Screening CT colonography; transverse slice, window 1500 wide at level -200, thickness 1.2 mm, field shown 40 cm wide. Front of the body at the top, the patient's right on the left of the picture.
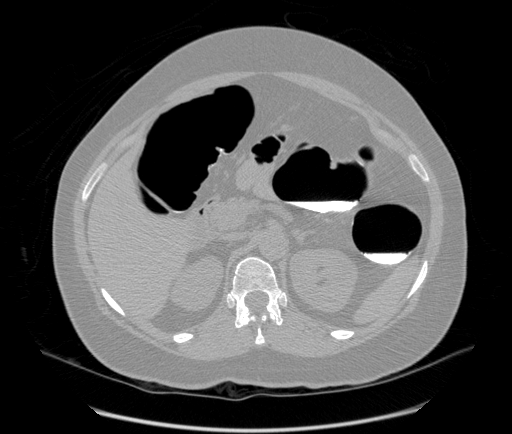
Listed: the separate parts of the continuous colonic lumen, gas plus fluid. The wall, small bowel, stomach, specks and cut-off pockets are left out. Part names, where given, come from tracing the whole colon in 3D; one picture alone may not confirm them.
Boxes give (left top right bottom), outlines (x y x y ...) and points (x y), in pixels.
Position: supine, as the fluid layers on the back side.
The slice lies about 14 cm above the iliac crests. The open lumen of the colon shows in 5 places.
| Part | Side | Place | Width | Content |
| --- | --- | --- | --- | --- |
| transverse colon running into the right colic (hepatic) flexure | on the patient's right | outline (229 86 239 86 249 94 253 106 250 122 230 151 214 147 218 154 207 165 207 175 192 191 195 197 186 208 175 209 139 177 139 162 148 134 162 114) | 5.3 cm | gas-filled, no fluid |
| right colic (hepatic) flexure | on the patient's right | (142 189 166 212) | 0.7 cm | no fluid |
| transverse colon | on the patient's left | (273 147 365 212) | 4.1 cm | fluid fills about 15%, contrast-tagged, about 1470 HU, up to 12 mm deep, fluid at (289 198 355 212) |
| descending colon | on the patient's left | (353 205 420 264) | 4.6 cm | about 15% fluid, tagged (1190 HU), up to 12 mm deep, fluid at (361 250 410 264) |
| transverse colon | on the patient's left | (360 149 371 158) | 0.7 cm | gas-filled, no fluid |